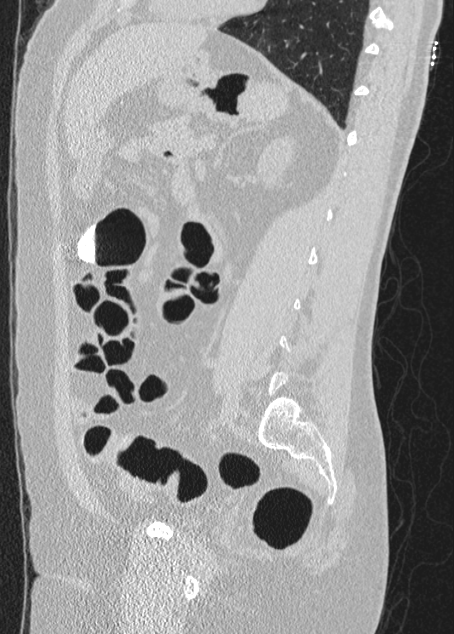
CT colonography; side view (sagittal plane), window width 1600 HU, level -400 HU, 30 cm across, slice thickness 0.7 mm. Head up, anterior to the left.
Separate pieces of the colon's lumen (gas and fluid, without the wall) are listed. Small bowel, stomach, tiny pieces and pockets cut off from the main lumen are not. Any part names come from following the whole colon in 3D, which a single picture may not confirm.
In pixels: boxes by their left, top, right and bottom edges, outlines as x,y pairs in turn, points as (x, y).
The fluid lies against the anterior wall of the bowel, so the patient is prone (face down).
The plane lies 3 cm left of the midline. The open lumen of the colon shows in 5 places.
1. Colonic loop: (l=77, t=209, r=144, b=264); 3.3 cm wide; 20% of it is fluid, tagged bright, near 990 HU, up to 15 mm deep, fluid at (l=77, t=224, r=99, b=263).
2. Colonic loop: (l=85, t=427, r=109, b=454); 1.4 cm wide; filled with gas.
3. Colonic loop: outline (138,436,152,440,157,450,163,447,175,451,184,461,185,459,196,467,198,465,206,480,205,489,200,495,186,501,185,497,184,501,180,500,178,490,181,473,177,467,166,476,163,483,160,477,155,481,147,480,124,468,119,463,119,457); 2.2 cm wide; filled with gas.
4. Colonic loop: (l=220, t=453, r=258, b=488); 2.0 cm wide; gas-filled, no fluid.
5. Colonic loop: (l=253, t=489, r=311, b=548); 3.4 cm wide; gas-filled, no fluid.